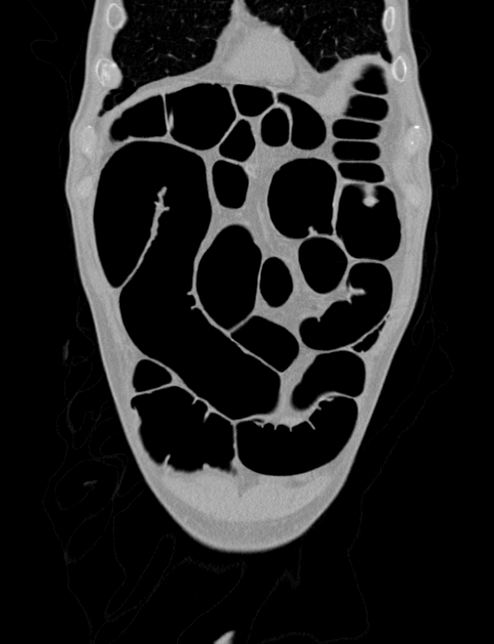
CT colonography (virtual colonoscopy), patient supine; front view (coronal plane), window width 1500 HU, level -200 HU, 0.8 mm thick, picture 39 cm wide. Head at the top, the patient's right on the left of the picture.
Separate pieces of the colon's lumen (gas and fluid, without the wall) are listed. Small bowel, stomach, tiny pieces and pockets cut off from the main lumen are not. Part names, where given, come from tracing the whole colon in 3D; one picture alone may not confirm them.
Positions are pixels; a box gives two corners and an outline is an SVG path.
Colon lumen: 13 pieces.
Loop of colon, on the patient's right, at outline M136 141L175 145L195 154L203 163L210 218L192 262L191 287L186 294L193 297L194 304L189 307L200 310L211 326L276 373L277 399L266 413L234 419L225 415L170 367L144 353L124 325L121 292L156 238L159 218L170 209L164 204L168 188L163 185L156 192L157 201H153L149 237L134 267L120 285L113 286L99 256L94 209L102 170L120 148Z: 5.4 cm wide, gas only. Loop of colon, on the patient's right, at x1=111 y1=95 x2=165 y2=139: 2.7 cm wide, gas-filled, no fluid. Loop of colon, on the patient's right, at x1=131 y1=386 x2=233 y2=470: 4.6 cm wide, filled with gas. Loop of colon, on the patient's right, at x1=133 y1=359 x2=170 y2=391: 2.1 cm wide, gas-filled, no fluid. Loop of colon, on the patient's right, at x1=166 y1=84 x2=234 y2=150: 4.5 cm wide, no fluid. Loop of colon, near the midline, at x1=197 y1=225 x2=260 y2=329: 4.7 cm wide, gas only. Loop of colon, on the patient's left, at x1=268 y1=159 x2=335 y2=238: 5.0 cm wide, gas-filled, no fluid. Loop of colon, on the patient's left, at x1=333 y1=120 x2=378 y2=138: 1.4 cm wide, gas only. Loop of colon, on the patient's left, at x1=333 y1=141 x2=378 y2=160: 1.5 cm wide, gas-filled, no fluid. Loop of colon, on the patient's left, at x1=336 y1=185 x2=399 y2=260: 3.9 cm wide, gas only. Loop of colon, on the patient's left, at x1=339 y1=163 x2=383 y2=181: 1.4 cm wide, gas only. Loop of colon, on the patient's left, at x1=346 y1=95 x2=387 y2=119: 1.8 cm wide, gas-filled, no fluid. Loop of colon, on the patient's left, at outline M372 67L380 71V75L383 80L382 82L386 90L384 93L367 92L360 90L355 86V83L357 81L362 80L364 78L363 75Z: 1.5 cm wide, gas only.